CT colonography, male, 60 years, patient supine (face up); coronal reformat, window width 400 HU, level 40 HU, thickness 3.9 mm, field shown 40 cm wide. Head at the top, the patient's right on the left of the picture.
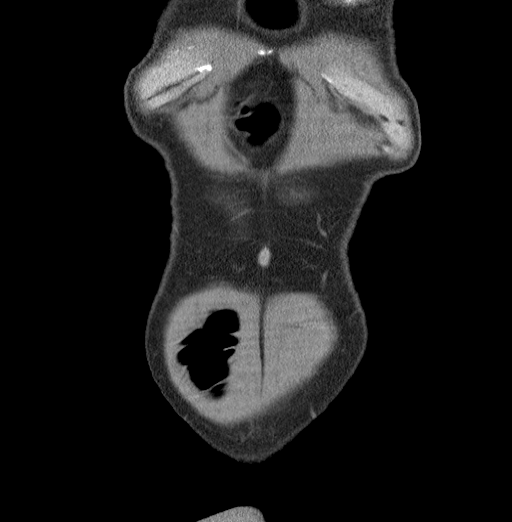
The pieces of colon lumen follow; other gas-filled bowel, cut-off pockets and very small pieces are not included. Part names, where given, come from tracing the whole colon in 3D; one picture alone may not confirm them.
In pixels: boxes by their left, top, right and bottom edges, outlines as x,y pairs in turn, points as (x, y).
Colon lumen: 2 pieces.
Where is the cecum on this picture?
On the patient's right, outline (217,336,226,337,228,340,226,344,219,344,214,347,217,355,220,357,222,375,211,384,205,385,195,375,193,367,194,359,188,358,185,351,202,339,212,341), 2.2 cm wide, gas-filled, no fluid; on the patient's right, (l=214, t=316, r=229, b=330), 0.9 cm wide, filled with gas.